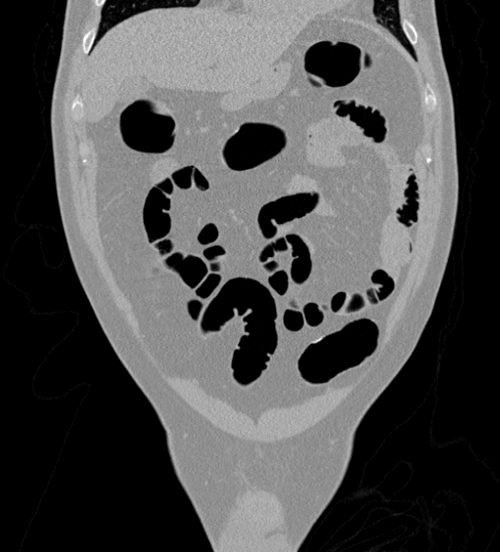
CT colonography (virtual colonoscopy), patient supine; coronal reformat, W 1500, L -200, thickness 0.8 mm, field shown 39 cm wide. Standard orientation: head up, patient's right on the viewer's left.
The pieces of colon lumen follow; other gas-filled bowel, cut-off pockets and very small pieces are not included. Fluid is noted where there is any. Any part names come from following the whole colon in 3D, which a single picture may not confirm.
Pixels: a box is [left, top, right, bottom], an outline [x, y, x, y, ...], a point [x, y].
Colon lumen: 5 pieces.
1. Right colic (hepatic) flexure, on the patient's right: [121, 101, 174, 152]; 3.1 cm wide.
2. Sigmoid colon, near the midline: outline [238, 278, 256, 281, 266, 288, 275, 307, 275, 347, 272, 353, 265, 353, 268, 357, 265, 368, 247, 383, 235, 378, 232, 360, 234, 351, 241, 347, 238, 344, 241, 338, 250, 334, 245, 330, 248, 323, 243, 320, 253, 310, 247, 307, 239, 314, 234, 306, 233, 314, 218, 330, 202, 327, 210, 303, 227, 282]; 2.4 cm wide.
3. Transverse colon, near the midline: [224, 123, 284, 169]; 3.1 cm wide.
4. Sigmoid colon, on the patient's left: outline [363, 319, 372, 322, 377, 329, 376, 344, 369, 354, 358, 364, 338, 372, 326, 381, 312, 382, 303, 377, 299, 360, 311, 344]; 3.0 cm wide.
5. Left colic (splenic) flexure, on the patient's left: [305, 42, 359, 86]; 3.1 cm wide.